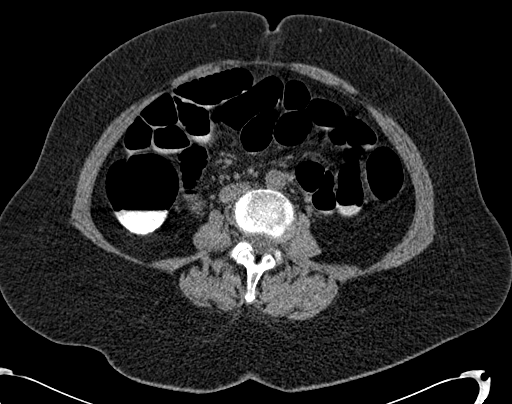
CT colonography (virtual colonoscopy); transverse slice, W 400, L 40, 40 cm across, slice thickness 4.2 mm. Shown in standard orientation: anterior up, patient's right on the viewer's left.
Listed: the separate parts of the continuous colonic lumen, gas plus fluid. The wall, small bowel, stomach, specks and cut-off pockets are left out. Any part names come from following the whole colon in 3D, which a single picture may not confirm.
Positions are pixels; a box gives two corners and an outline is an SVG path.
The fluid lies against the posterior wall of the bowel, so the patient is supine (lying on the back).
The slice lies about 4 cm above the iliac crests. Colon lumen: 3 pieces.
Ascending colon, on the patient's right, at x1=108 y1=163 x2=118 y2=194: 0.5 cm wide, gas-filled, no fluid. Ascending colon, on the patient's right, at x1=113 y1=155 x2=176 y2=233: 4.5 cm wide, 25% of it is fluid, tagged (540 HU), up to 21 mm deep, fluid at x1=115 y1=207 x2=166 y2=233. Descending colon, on the patient's left, at x1=368 y1=149 x2=401 y2=197: 2.6 cm wide, no fluid.